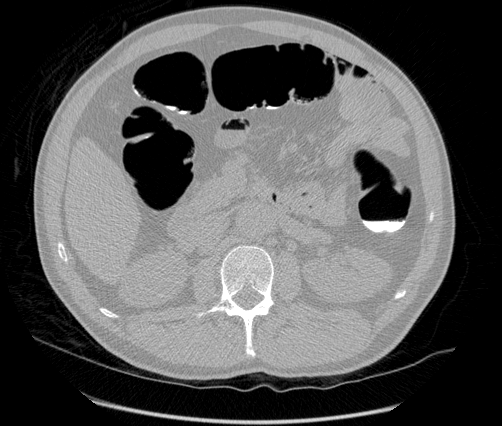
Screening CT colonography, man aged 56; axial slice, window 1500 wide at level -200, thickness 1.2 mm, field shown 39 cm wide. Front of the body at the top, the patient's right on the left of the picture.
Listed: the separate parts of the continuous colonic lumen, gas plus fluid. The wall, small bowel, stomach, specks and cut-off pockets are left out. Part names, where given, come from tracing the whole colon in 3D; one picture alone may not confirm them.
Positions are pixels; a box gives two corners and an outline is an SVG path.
Position: supine (lying on the back), as the fluid layers on the back side.
The slice lies about 8 cm above the top of the iliac crests. The open lumen of the colon shows in 4 places.
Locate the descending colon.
On the patient's left, outline M364 151L388 171L391 187L399 195L407 189L409 192L404 221L394 231H374L363 222L359 202L379 184L376 182L365 188L362 186V174L355 159L359 152Z, 3.4 cm wide, about 15% fluid, tagged (1000 HU), up to 11 mm deep, fluid at x1=363 y1=218 x2=404 y2=231.
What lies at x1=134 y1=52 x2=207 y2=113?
Transverse colon near the hepatic flexure, 4.0 cm wide, gas, with bright residue at its wall.
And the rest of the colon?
Ascending colon near the hepatic flexure, on the patient's right, x1=123 y1=107 x2=193 y2=209, 4.1 cm wide, filled with gas.
Transverse colon, near the midline, x1=212 y1=43 x2=333 y2=110, 4.4 cm wide, gas-filled, no fluid.